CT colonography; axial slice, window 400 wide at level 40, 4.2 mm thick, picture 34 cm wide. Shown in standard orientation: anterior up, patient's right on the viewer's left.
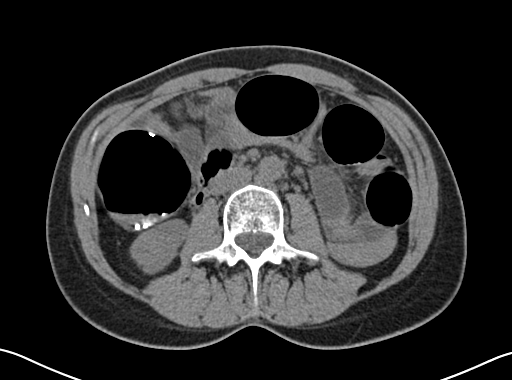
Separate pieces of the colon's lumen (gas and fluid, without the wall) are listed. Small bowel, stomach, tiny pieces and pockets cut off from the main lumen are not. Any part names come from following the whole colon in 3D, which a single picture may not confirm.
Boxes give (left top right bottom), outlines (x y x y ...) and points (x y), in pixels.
Position: supine (lying on the back), as the fluid layers on the back side.
Level: about 5 cm above the iliac crests. The open lumen of the colon shows in 4 places.
Ascending colon, on the patient's right, at (100 131 179 231): 5.0 cm wide, about 15% fluid, up to 15 mm deep, fluid at (109 210 173 231). Transverse colon, near the midline, at (237 76 316 134): 3.9 cm wide, gas-filled, no fluid. Transverse colon, on the patient's left, at (324 106 383 162): 3.6 cm wide, gas-filled, no fluid. Descending colon, on the patient's left, at (367 174 410 224): 2.8 cm wide, no fluid.